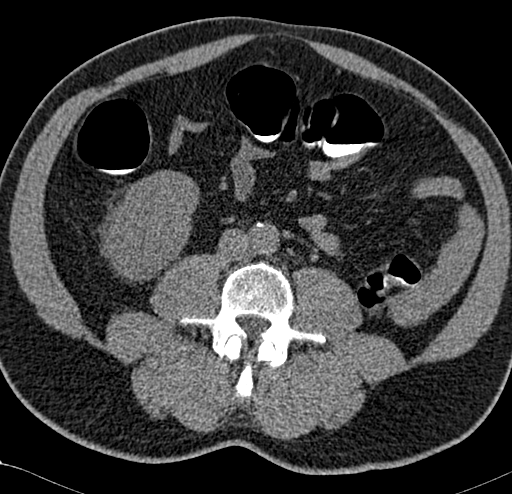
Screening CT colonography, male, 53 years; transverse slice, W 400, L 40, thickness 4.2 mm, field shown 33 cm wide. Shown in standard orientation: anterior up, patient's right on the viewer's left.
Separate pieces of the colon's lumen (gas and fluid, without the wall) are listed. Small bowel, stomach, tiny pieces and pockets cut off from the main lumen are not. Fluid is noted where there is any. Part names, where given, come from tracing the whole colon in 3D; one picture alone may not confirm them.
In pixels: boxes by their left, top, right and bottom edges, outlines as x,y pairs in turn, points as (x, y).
The fluid lies against the back wall of the bowel, so the patient is supine (lying on the back).
The slice lies about 3 cm above the iliac crests. Colon lumen: 5 pieces.
1. Ascending colon, on the patient's right: (l=80, t=104, r=147, b=174); 4.0 cm wide; about 5% fluid, tagged (310 HU), up to 5 mm deep, fluid at (l=101, t=167, r=133, b=174).
2. Transverse colon, near the midline: (l=228, t=67, r=293, b=134); 2.9 cm wide; gas-filled; some tagged residue lies along the wall.
3. Transverse colon, on the patient's left: outline (345,96,353,97,368,107,379,120,381,134,373,144,333,156,326,153,323,143,311,143,312,140,307,138,307,134,313,124,315,107,320,103,329,103,329,119,319,134,319,139,327,142,329,134,345,113,340,100); 2.5 cm wide; about 20% fluid, tagged (730 HU), fluid at (l=312, t=138, r=375, b=156).
4. Descending colon, on the patient's left: (l=359, t=290, r=375, b=304); 0.8 cm wide.
5. Descending colon, on the patient's left: outline (398,256,404,257,416,270,418,273,418,277,415,281,408,281,403,275,395,274,391,271,393,263); 1.1 cm wide.